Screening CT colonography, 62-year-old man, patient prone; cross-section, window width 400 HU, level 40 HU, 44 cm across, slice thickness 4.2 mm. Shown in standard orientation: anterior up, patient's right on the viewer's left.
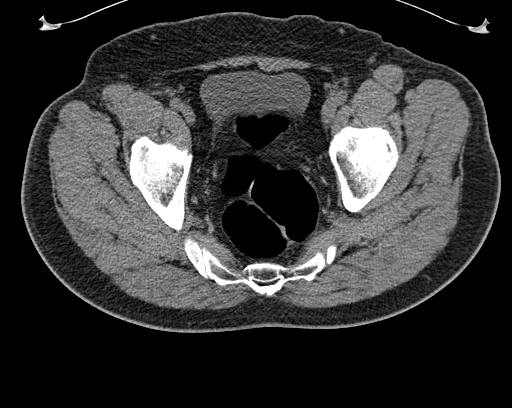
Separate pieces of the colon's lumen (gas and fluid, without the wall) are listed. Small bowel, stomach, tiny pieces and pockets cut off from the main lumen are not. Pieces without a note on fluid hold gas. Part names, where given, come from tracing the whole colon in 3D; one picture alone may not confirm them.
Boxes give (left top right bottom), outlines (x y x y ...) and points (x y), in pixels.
Level: about 12 cm below the top of the iliac crests. Colon lumen: 4 pieces.
Rectum, near the midline, at (224 205 282 254): 3.3 cm wide. Loop of colon, near the midline, at (227 158 257 191): 2.0 cm wide. Loop of colon, near the midline, at (239 118 283 145): 2.0 cm wide. Loop of colon at outline (265 166 277 172 298 173 313 192 316 201 314 223 298 240 288 233 285 223 265 209 252 194 258 174): 4.0 cm wide.